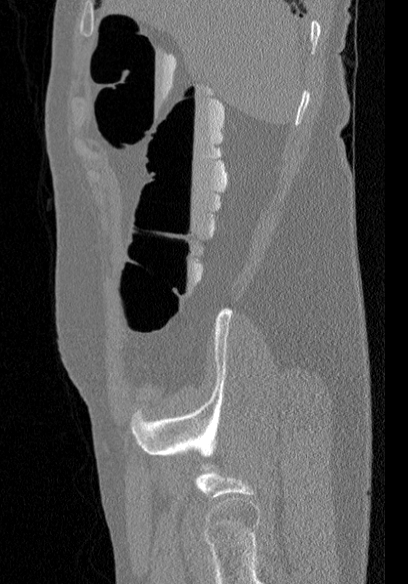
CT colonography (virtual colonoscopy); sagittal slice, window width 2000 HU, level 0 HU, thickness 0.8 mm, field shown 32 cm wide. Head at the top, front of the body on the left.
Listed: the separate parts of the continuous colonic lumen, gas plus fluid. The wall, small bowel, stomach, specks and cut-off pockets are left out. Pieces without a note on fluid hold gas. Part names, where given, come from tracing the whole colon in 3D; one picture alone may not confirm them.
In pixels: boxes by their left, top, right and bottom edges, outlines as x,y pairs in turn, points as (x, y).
The fluid lies against the posterior wall of the bowel, so the patient is supine.
The plane lies 12 cm right of the midline. 2 separate pieces of colon lumen.
1. Colonic loop: (l=91, t=15, r=175, b=148); 4.2 cm wide; fluid fills about 15%, tagged (340 HU), up to 18 mm deep, fluid at (l=153, t=51, r=175, b=113).
2. Colonic loop: outline (196,85,212,88,224,106,223,139,219,144,228,182,220,194,221,206,212,234,140,230,185,244,199,243,204,249,200,256,201,278,189,292,181,294,176,286,170,290,177,297,175,313,160,328,135,330,129,325,120,292,126,263,141,265,129,256,128,250,133,235,141,234,135,224,135,213,142,191,156,174,146,166,150,161,149,142,177,103,195,95,185,93); 5.5 cm wide; 35% of it is fluid, tagged bright, near 290 HU, up to 33 mm deep, fluid at (l=187, t=85, r=228, b=234) and (l=185, t=243, r=204, b=292).